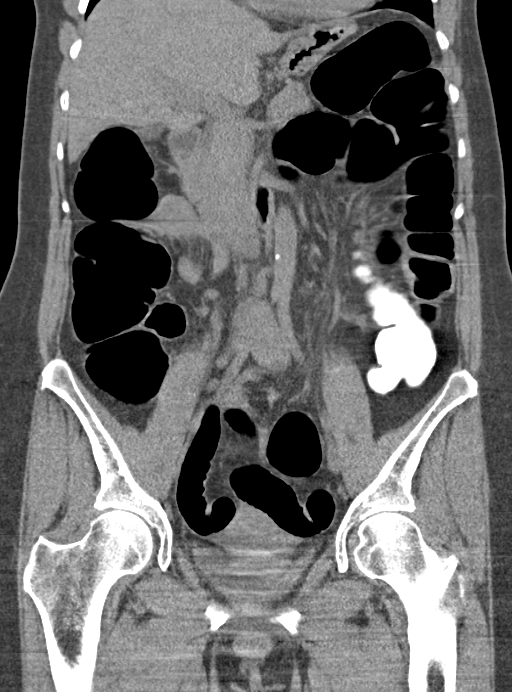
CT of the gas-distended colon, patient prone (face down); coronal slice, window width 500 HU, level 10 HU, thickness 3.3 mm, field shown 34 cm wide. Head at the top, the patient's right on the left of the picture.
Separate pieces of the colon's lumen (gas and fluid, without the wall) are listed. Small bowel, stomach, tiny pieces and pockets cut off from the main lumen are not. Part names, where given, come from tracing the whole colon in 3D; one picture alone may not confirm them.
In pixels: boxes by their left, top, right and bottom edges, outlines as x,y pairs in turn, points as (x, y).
Colon lumen: 13 pieces.
1. Colon, on the patient's right: (l=73, t=223, r=169, b=341); 4.2 cm wide; no fluid.
2. Colon, on the patient's right: (l=75, t=129, r=156, b=219); 3.9 cm wide; gas-filled, no fluid.
3. Colon, on the patient's right: (l=87, t=332, r=166, b=400); 4.2 cm wide; no fluid.
4. Colon, near the midline: (l=268, t=415, r=320, b=475); 3.3 cm wide; gas only.
5. Colon, on the patient's left: (l=276, t=113, r=347, b=173); 3.5 cm wide; gas only.
6. Colon, on the patient's left: outline (395,22,408,24,421,36,428,57,424,65,399,68,356,111,338,111,318,98,312,79,322,64,374,30); 3.7 cm wide; no fluid.
7. Colon, on the patient's left: outline (431,69,442,79,441,90,406,114,421,122,414,129,428,131,420,149,379,173,353,172,356,126,363,120,388,131,397,150,401,145,397,126,373,112,376,97,394,81); 2.7 cm wide; gas only.
8. Colon, on the patient's left: (l=356, t=266, r=377, b=281); 0.7 cm wide; filled with gas.
9. Colon, on the patient's left: outline (376,283,402,294,430,333,434,360,416,385,402,378,387,391,380,392,369,382,368,373,384,364,377,349,378,336,392,326,381,325,374,318,368,293); 3.4 cm wide; filled with fluid, tagged (740 HU).
10. Colon, on the patient's left: (l=406, t=195, r=450, b=230); 2.2 cm wide; filled with gas.
11. Colon, on the patient's left: (l=408, t=156, r=451, b=192); 2.3 cm wide; gas only.
12. Colon, on the patient's left: (l=410, t=235, r=452, b=257); 1.2 cm wide; filled with gas.
13. Colon, on the patient's left: (l=411, t=259, r=449, b=288); 1.6 cm wide; no fluid.